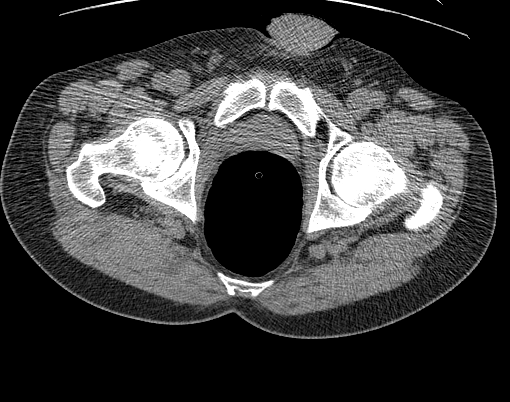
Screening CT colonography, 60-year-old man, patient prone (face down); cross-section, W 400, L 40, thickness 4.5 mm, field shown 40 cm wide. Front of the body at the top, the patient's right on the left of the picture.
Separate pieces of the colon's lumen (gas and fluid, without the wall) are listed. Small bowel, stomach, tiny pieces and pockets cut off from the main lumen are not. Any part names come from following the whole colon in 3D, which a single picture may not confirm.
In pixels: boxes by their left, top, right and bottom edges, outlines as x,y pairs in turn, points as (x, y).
Height: about 15 cm below the iliac crests. One piece of colon lumen.
| Part | Side | Place | Width | Content |
| --- | --- | --- | --- | --- |
| rectum | near the midline | (l=206, t=152, r=301, b=275) | 7.3 cm | no fluid |